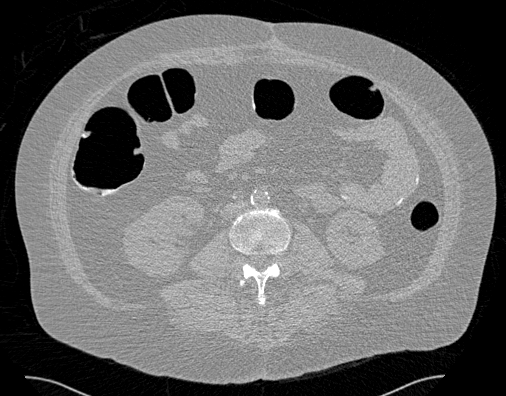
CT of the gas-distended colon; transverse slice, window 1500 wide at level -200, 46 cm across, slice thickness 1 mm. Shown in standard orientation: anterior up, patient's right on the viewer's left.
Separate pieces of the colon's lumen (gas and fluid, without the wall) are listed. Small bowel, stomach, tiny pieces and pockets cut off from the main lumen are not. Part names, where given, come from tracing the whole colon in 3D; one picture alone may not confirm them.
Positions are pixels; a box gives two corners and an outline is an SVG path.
The fluid lies against the back wall of the bowel, so the patient is supine (lying on the back).
Height: about 4 cm above the top of the iliac crests. 6 separate pieces of colon lumen.
Hepatic flexure running into the ascending colon, on the patient's right, at x1=74 y1=107 x2=143 y2=194: 5.1 cm wide, fluid fills about 5%, contrast-tagged, about 280 HU, fluid at x1=79 y1=184 x2=116 y2=194. Transverse colon, on the patient's right, at x1=128 y1=75 x2=171 y2=121: 3.2 cm wide, gas-filled, no fluid. Transverse colon, on the patient's right, at x1=162 y1=69 x2=194 y2=112: 2.5 cm wide, gas-filled, no fluid. Transverse colon, near the midline, at x1=254 y1=79 x2=293 y2=119: 3.4 cm wide, gas, with bright residue at its wall. Transverse colon, on the patient's left, at x1=330 y1=76 x2=383 y2=118: 3.3 cm wide, gas-filled, no fluid. Descending colon, on the patient's left, at x1=411 y1=202 x2=437 y2=230: 2.2 cm wide, gas only.